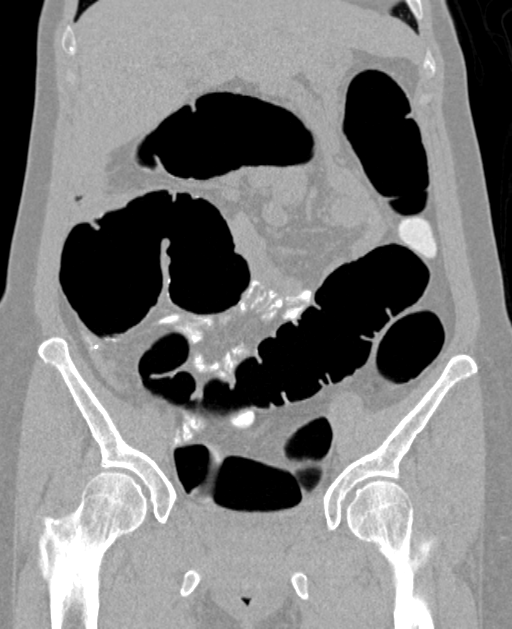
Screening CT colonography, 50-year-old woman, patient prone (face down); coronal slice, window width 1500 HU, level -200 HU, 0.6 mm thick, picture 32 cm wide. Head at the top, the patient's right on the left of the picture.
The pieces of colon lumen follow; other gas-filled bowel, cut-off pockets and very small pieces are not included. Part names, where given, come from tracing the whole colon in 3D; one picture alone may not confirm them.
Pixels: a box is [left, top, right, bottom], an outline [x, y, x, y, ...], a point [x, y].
The open lumen of the colon shows in 12 places.
| Part | Side | Place | Width | Content |
| --- | --- | --- | --- | --- |
| stretch from the ascending colon to the cecum | on the patient's right | [60, 191, 249, 335] | 6.0 cm | gas-filled; some tagged residue lies along the wall |
| transverse colon near the hepatic flexure | across the midline | [138, 92, 312, 179] | 4.6 cm | no fluid |
| transverse colon | on the patient's right | outline [170, 334, 179, 334, 186, 340, 188, 349, 185, 361, 174, 369, 152, 372, 148, 377, 172, 379, 181, 371, 190, 374, 194, 381, 194, 390, 188, 399, 191, 402, 194, 400, 191, 406, 174, 403, 159, 393, 153, 393, 144, 385, 139, 372, 139, 363, 144, 353, 158, 340] | 1.9 cm | gas only |
| sigmoid colon | on the patient's right | [174, 444, 208, 492] | 2.0 cm | no fluid |
| transverse colon | on the patient's left | outline [386, 245, 404, 246, 412, 251, 426, 267, 428, 279, 415, 302, 395, 315, 385, 307, 387, 322, 373, 330, 373, 336, 358, 336, 371, 342, 364, 364, 337, 382, 332, 382, 325, 372, 327, 383, 318, 378, 320, 388, 306, 398, 290, 401, 281, 390, 282, 404, 269, 401, 268, 406, 251, 403, 229, 409, 203, 406, 204, 389, 210, 381, 216, 379, 232, 391, 241, 363, 253, 357, 262, 364, 258, 349, 262, 340, 275, 339, 282, 324, 298, 326, 298, 319, 309, 306, 322, 309, 315, 301, 315, 293, 332, 272] | 4.1 cm | gas-filled; some tagged residue lies along the wall |
| sigmoid colon | near the midline | [214, 457, 301, 510] | 3.1 cm | gas-filled, no fluid |
| sigmoid colon | near the midline | [232, 412, 253, 427] | 0.6 cm | fluid-filled, almost no gas, tagged bright, near 700 HU |
| sigmoid colon | on the patient's left | [287, 418, 331, 458] | 2.0 cm | gas only |
| sigmoid colon | on the patient's left | [301, 472, 317, 487] | 0.5 cm | gas-filled, no fluid |
| splenic flexure running into the transverse colon | on the patient's left | [344, 70, 427, 215] | 3.9 cm | gas-filled, no fluid |
| sigmoid-descending junction | on the patient's left | [377, 311, 443, 382] | 3.2 cm | filled with gas |
| transverse colon | on the patient's left | [397, 217, 436, 257] | 1.8 cm | filled with fluid, tagged (380 HU) |